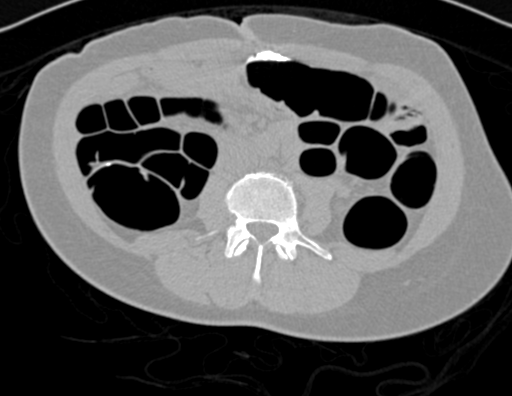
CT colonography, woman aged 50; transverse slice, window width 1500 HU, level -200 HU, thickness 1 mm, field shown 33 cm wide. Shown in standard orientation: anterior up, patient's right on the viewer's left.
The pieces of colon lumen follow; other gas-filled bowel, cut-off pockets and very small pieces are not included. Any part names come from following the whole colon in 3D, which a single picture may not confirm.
Positions are pixels; a box gives two corners and an outline is an SVG path.
The fluid lies against the anterior wall of the bowel, so the patient is prone.
The slice lies about 4 cm above the top of the iliac crests. 6 separate pieces of colon lumen.
Ascending colon, on the patient's right, at x1=88 y1=165 x2=178 y2=229: 3.3 cm wide, filled with gas. Transverse colon, on the patient's left, at outline M263 51L277 53L312 69L344 72L363 79L372 89L366 116L344 120L320 114L317 108L301 116L283 99L276 100L264 93L250 83L247 71L249 59Z: 3.0 cm wide, 5% of it is fluid, tagged bright, near 1380 HU, up to 8 mm deep, fluid at x1=249 y1=51 x2=289 y2=62. Sigmoid colon, on the patient's left, at x1=339 y1=126 x2=395 y2=178: 3.0 cm wide, filled with gas. Descending colon, on the patient's left, at x1=344 y1=197 x2=406 y2=248: 3.3 cm wide, gas only. Transverse colon, on the patient's left, at x1=371 y1=93 x2=386 y2=119: 0.8 cm wide, gas-filled, no fluid. Sigmoid colon, on the patient's left, at x1=391 y1=152 x2=435 y2=207: 2.6 cm wide, filled with gas.